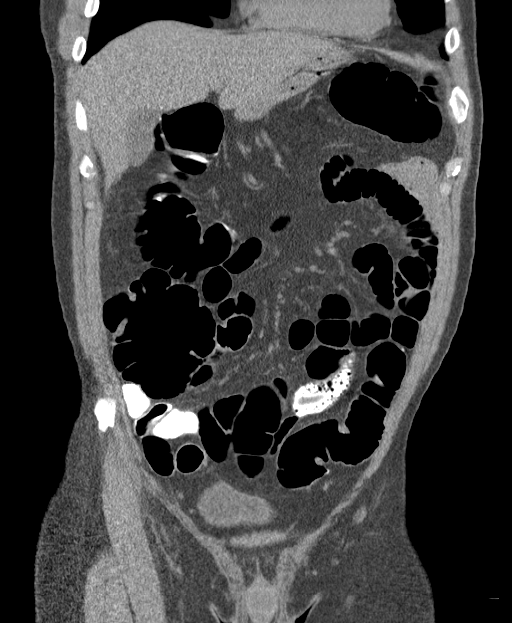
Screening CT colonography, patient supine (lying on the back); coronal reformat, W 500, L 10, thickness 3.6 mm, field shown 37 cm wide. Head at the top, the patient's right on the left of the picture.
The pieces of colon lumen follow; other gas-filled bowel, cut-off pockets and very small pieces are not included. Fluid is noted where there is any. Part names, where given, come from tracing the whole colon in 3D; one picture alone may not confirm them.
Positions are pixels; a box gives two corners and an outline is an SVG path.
Colon lumen: 10 pieces.
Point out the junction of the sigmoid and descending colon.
On the patient's left, x1=367 y1=344 x2=404 y2=389, 2.2 cm wide.
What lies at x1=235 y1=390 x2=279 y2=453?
Sigmoid colon, 2.4 cm wide.
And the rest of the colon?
Cecum, on the patient's right, outline M151 269L167 276L169 281L162 288L166 293L175 286L193 290L196 306L206 308L214 324L210 351L201 355L193 348L188 349L187 354L195 358L196 365L187 373L181 391L167 396L150 395L141 382L123 376L138 363L136 359L122 367L115 362L116 346L134 341L132 336L117 341L127 335L129 311L113 329L104 318V307L111 299L125 297L131 304L138 302L137 291L131 289L134 282H138L143 296L148 294L142 277Z, 4.7 cm wide, gas, with bright residue at its wall.
Transverse colon, on the patient's right, outline M173 198L183 199L191 205L193 211L185 213L182 218H195L198 246L206 244L209 229L222 228L229 249L216 264L191 271L186 268L174 276L171 271L175 266L173 262L163 267L155 264V256L145 257L146 245L140 239L150 231L144 226L147 213Z, 3.3 cm wide, gas-filled; some tagged residue lies along the wall.
Right colic (hepatic) flexure, on the patient's right, x1=163 y1=104 x2=222 y2=151, 3.2 cm wide.
Right colic (hepatic) flexure running into the ascending colon, on the patient's right, x1=175 y1=159 x2=202 y2=172, 0.8 cm wide.
Sigmoid colon, near the midline, x1=240 y1=457 x2=261 y2=472, 1.0 cm wide.
Sigmoid colon, on the patient's left, outline M361 396L384 412L376 446L355 462L334 459L322 432L326 460L318 453L311 459L324 471L303 484H283L279 472L285 473L286 468L280 465L279 458L286 441L311 426L320 431L322 425L330 421L335 423L339 435L351 437L353 433L347 420L354 402H363Z, 2.4 cm wide.
Transverse colon, on the patient's left, outline M369 64L387 70L385 83L392 73L410 80L415 87L412 101L417 104L420 94L436 109L439 124L435 132L431 133V126L427 125L424 140H416V132L410 141L393 139L390 133L353 121L338 110L330 94L334 80L352 65Z, 3.8 cm wide.
Sigmoid colon, on the patient's left, outline M368 384H373L381 390L391 392L387 405H385L374 396L366 393L363 390V386Z, 0.9 cm wide.